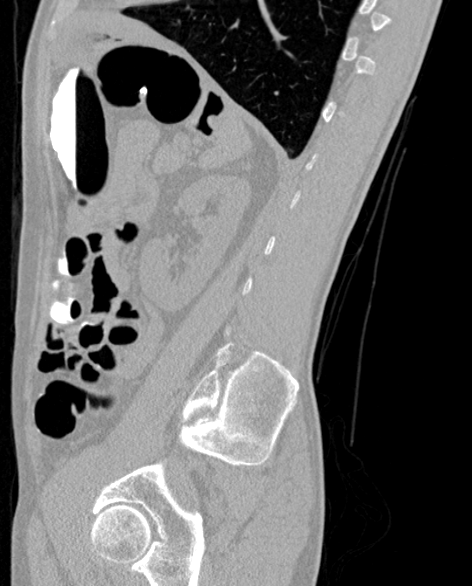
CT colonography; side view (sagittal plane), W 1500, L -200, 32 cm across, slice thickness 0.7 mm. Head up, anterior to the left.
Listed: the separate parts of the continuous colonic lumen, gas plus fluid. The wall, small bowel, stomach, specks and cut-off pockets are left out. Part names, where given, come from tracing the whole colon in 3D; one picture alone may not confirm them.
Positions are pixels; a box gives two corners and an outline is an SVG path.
The fluid lies against the front wall of the bowel, so the patient is prone (face down).
The plane lies 5 cm left of the midline. 3 separate pieces of colon lumen.
Sigmoid colon at x1=35 y1=381 x2=85 y2=436: 2.5 cm wide, no fluid. Transverse colon at x1=50 y1=67 x2=107 y2=193: 3.7 cm wide, 45% of it is fluid, tagged (910 HU), up to 20 mm deep, fluid at x1=50 y1=67 x2=78 y2=185. Splenic flexure running into the transverse colon at x1=98 y1=47 x2=199 y2=122: 3.5 cm wide, gas-filled; some tagged residue lies along the wall.